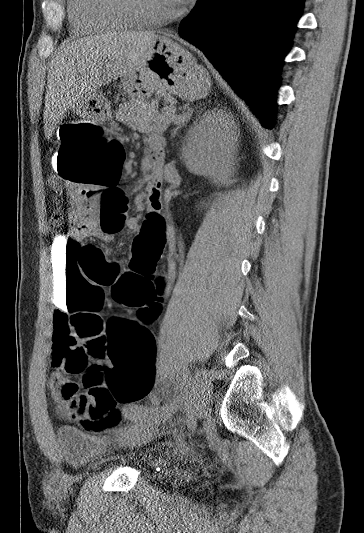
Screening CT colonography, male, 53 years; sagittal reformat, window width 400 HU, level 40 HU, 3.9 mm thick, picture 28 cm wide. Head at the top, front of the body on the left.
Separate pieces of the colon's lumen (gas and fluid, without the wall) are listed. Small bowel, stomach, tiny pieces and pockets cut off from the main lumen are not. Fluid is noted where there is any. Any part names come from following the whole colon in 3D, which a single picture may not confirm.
In pixels: boxes by their left, top, right and bottom edges, outlines as x,y pairs in turn, points as (x, y).
The fluid lies against the front wall of the bowel, so the patient is prone.
The plane lies 3 cm left of the midline. 3 separate pieces of colon lumen.
Colon at (l=52, t=124, r=124, b=185): 3.3 cm wide, under 5% fluid, tagged (820 HU), up to 5 mm deep, fluid at (l=52, t=153, r=58, b=170). Colon at outline (62,241,76,244,73,257,75,269,88,284,100,289,102,302,97,310,78,305,65,310,55,304,52,247,56,242): 2.6 cm wide, about 45% fluid, contrast-tagged, about 860 HU, up to 14 mm deep, fluid at (l=52, t=241, r=69, b=310). Colon at (l=107, t=319, r=154, b=402): 3.5 cm wide.